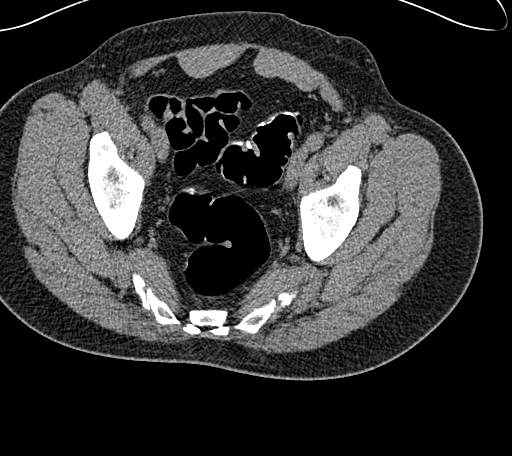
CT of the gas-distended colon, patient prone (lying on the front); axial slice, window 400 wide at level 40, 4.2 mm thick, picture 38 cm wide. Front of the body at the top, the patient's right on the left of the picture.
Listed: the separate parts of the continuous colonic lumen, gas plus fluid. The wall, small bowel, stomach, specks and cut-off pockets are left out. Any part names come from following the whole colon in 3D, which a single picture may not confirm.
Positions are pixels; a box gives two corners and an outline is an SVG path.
The slice lies about 11 cm below the iliac crests. Colon lumen: 2 pieces.
1. Sigmoid colon near the rectum, on the patient's right: outline M185 195L210 197L209 208L216 200L243 202L261 222L268 244L266 257L227 289L202 292L189 280V261L195 252L216 247L230 250L234 244L229 238L208 239L206 234L200 241L193 240L172 222L171 210L177 198Z; 3.3 cm wide; no fluid.
2. Sigmoid colon, near the midline: outline M286 112L293 114L296 128L295 131L290 129L285 133L289 142V154L285 152L282 155L286 161L279 165L281 171L278 177L270 183L258 184L248 182L245 173L241 174V183L226 176L223 160L226 151L236 143L250 142L253 155L259 159L262 155L261 149L254 139L259 133L258 128L269 125Z; 2.2 cm wide; 5% of it is fluid, tagged (270 HU), up to 8 mm deep, fluid at x1=236 y1=142 x2=252 y2=151.
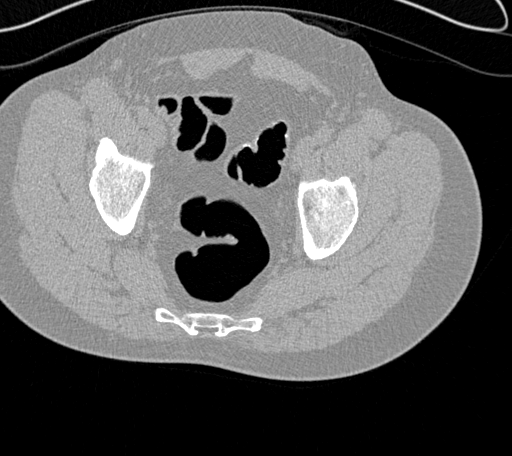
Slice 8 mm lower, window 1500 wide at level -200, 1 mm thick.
Colon lumen: 2 pieces.
1. Stretch from the rectum to the sigmoid colon, on the patient's right: x1=176 y1=197 x2=268 y2=301; 4.0 cm wide; gas-filled, no fluid.
2. Sigmoid colon, near the midline: outline M281 122L286 129L283 134L285 146L281 149L283 156L276 160L280 167L277 177L265 185L258 186L253 182L248 183L243 179V171L238 163L235 164L237 177L231 176L228 167L232 159L236 158L246 147L253 154L256 153L259 149L258 140L263 132L273 129Z; 2.5 cm wide; gas-filled; some tagged residue lies along the wall.
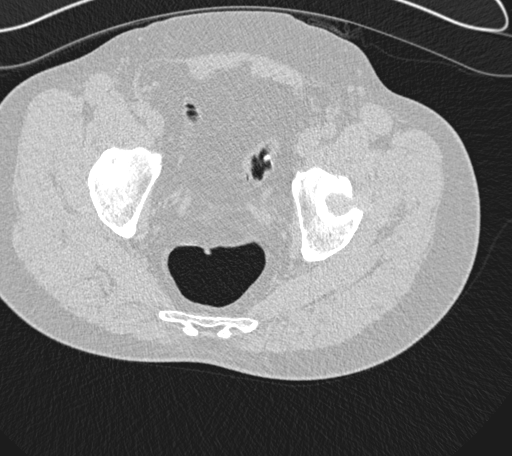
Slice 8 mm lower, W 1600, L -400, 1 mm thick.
Colon lumen: 2 pieces.
1. Rectum near the sigmoid colon: x1=168 y1=243 x2=264 y2=306; 3.9 cm wide; filled with gas.
2. Sigmoid colon, near the midline: x1=252 y1=158 x2=269 y2=178; 0.7 cm wide; no fluid.